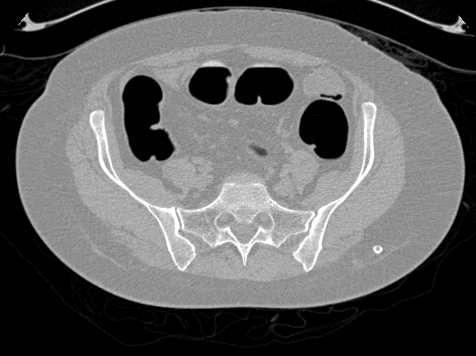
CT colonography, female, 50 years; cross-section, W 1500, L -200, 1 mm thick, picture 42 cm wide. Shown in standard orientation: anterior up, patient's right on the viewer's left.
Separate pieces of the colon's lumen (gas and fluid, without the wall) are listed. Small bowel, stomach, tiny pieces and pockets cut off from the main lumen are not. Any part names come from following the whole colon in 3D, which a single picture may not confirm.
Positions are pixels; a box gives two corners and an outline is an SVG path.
Patient prone: fluid settles along the anterior wall.
Height: about 5 cm below the top of the iliac crests. Colon lumen: 4 pieces.
Sigmoid colon, on the patient's right, at x1=123 y1=76 x2=172 y2=160: 3.1 cm wide, gas only. Sigmoid colon, on the patient's right, at x1=189 y1=62 x2=230 y2=103: 3.0 cm wide, about 5% fluid, tagged bright, near 290 HU, up to 5 mm deep, fluid at x1=204 y1=62 x2=221 y2=67. Sigmoid colon, near the midline, at x1=235 y1=62 x2=292 y2=104: 3.1 cm wide, about 10% fluid, about 100 HU, up to 5 mm deep, fluid at x1=250 y1=62 x2=280 y2=67. Junction of the sigmoid and descending colon, on the patient's left, at x1=299 y1=100 x2=347 y2=157: 3.9 cm wide, gas only.